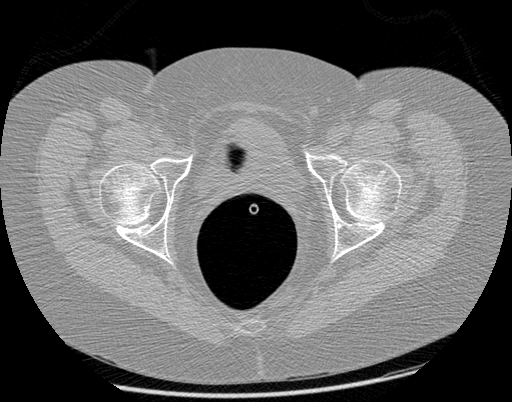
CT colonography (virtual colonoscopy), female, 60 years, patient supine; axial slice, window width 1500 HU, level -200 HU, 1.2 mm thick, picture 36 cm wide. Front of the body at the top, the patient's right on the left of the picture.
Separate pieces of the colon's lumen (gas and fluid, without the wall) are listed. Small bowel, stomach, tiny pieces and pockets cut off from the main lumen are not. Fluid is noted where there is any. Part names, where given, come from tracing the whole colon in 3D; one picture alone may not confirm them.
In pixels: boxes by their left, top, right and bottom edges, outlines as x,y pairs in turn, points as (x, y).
Height: about 13 cm below the top of the iliac crests. 2 separate pieces of colon lumen.
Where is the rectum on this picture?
Near the midline, (l=197, t=194, r=296, b=309), 6.8 cm wide.
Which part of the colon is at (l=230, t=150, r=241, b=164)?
Cecum, 0.5 cm wide.